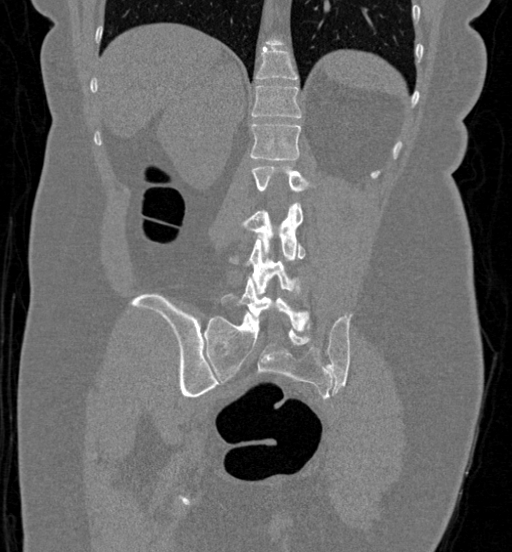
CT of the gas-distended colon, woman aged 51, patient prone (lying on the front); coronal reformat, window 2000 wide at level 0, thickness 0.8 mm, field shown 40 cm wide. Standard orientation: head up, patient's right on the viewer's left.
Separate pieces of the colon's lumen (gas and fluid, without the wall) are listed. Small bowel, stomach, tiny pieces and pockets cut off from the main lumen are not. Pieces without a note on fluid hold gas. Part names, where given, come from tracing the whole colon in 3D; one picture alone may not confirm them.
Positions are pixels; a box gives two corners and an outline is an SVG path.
The open lumen of the colon shows in 4 places.
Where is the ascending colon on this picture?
On the patient's right, x1=143 y1=187 x2=184 y2=225, 2.5 cm wide; on the patient's right, x1=144 y1=220 x2=177 y2=242, 1.4 cm wide; on the patient's right, x1=146 y1=167 x2=168 y2=181, 1.0 cm wide.
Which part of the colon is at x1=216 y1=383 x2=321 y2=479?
Rectum near the sigmoid colon, 3.6 cm wide.